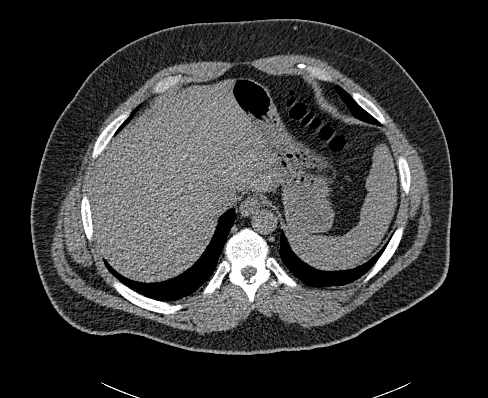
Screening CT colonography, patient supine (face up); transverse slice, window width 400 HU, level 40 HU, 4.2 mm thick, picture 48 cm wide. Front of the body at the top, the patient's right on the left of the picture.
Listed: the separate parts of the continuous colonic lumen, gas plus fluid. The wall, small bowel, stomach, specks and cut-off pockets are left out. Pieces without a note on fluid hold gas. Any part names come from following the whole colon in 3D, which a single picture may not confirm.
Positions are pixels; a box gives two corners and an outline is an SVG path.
The slice lies about 20 cm above the top of the iliac crests. One piece of colon lumen.
1. Splenic flexure, on the patient's left: x1=332 y1=138 x2=341 y2=147; 0.7 cm wide.
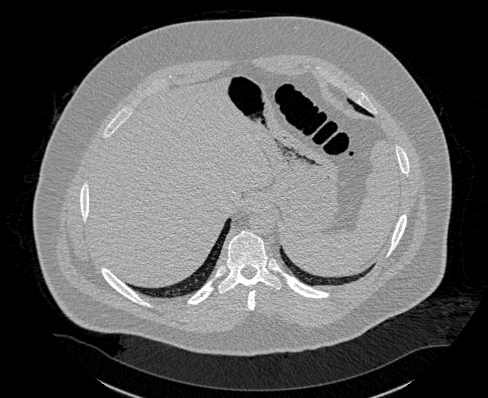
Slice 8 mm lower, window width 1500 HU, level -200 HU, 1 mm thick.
3 separate pieces of colon lumen.
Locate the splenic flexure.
Splenic flexure running into the transverse colon, on the patient's left, outline M285 84L291 85L293 90L307 98L312 103V106L317 108V114L321 112L325 114V119L311 133L305 134L302 128L300 129L289 122L286 115L280 109L281 105L276 101L275 94Z, 2.8 cm wide; on the patient's left, outline M330 121L335 123L336 129L321 143L315 142L313 139L314 136Z, 1.1 cm wide; on the patient's left, x1=324 y1=133 x2=348 y2=153, 1.6 cm wide.
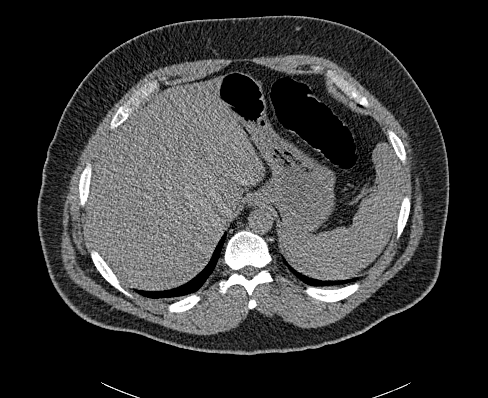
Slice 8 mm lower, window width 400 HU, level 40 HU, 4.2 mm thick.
2 separate pieces of colon lumen.
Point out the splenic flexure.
Splenic flexure running into the transverse colon, on the patient's left, outline M281 79L305 86L304 98L322 104L345 127L353 146V152L348 157L334 162L319 147L281 121L272 99V88Z, 3.7 cm wide; on the patient's left, x1=342 y1=157 x2=354 y2=167, 0.7 cm wide.